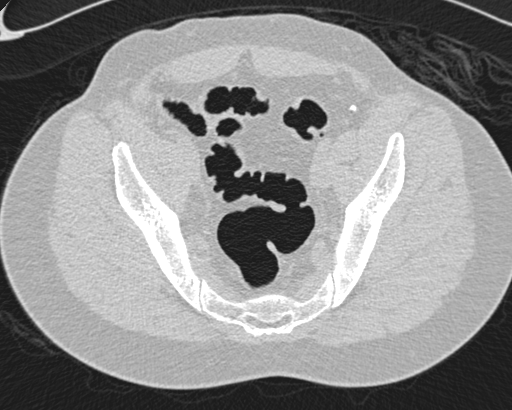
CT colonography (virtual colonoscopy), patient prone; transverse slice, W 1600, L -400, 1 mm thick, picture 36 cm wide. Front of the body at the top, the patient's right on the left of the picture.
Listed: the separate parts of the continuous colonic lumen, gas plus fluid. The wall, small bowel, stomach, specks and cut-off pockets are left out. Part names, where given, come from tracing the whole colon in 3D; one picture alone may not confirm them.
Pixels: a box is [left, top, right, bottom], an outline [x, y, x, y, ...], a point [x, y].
Level: about 9 cm below the top of the iliac crests. 2 separate pieces of colon lumen.
| Part | Side | Place | Width | Content |
| --- | --- | --- | --- | --- |
| sigmoid colon near the rectum | near the midline | outline [215, 144, 223, 148, 228, 145, 239, 159, 240, 166, 233, 171, 236, 178, 246, 172, 250, 177, 259, 172, 262, 183, 266, 173, 284, 174, 286, 182, 298, 181, 306, 195, 298, 206, 308, 206, 313, 214, 312, 228, 295, 249, 282, 252, 270, 239, 265, 242, 276, 259, 277, 271, 271, 280, 257, 286, 245, 279, 240, 266, 222, 248, 218, 239, 220, 222, 228, 214, 249, 208, 265, 207, 283, 213, 287, 207, 255, 192, 226, 200, 223, 188, 214, 189, 217, 176, 209, 175, 205, 161, 215, 154] | 3.3 cm | gas-filled, no fluid |
| sigmoid colon | on the patient's left | outline [303, 100, 309, 100, 316, 104, 325, 115, 325, 122, 322, 126, 318, 128, 311, 124, 306, 128, 305, 131, 311, 135, 310, 138, 304, 138, 293, 126, 289, 126, 284, 121, 285, 113, 290, 108, 294, 111, 297, 110] | 1.6 cm | filled with gas |